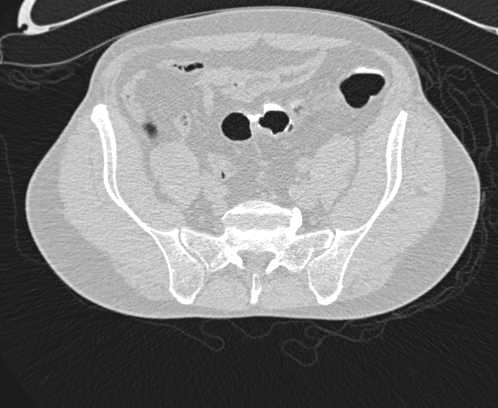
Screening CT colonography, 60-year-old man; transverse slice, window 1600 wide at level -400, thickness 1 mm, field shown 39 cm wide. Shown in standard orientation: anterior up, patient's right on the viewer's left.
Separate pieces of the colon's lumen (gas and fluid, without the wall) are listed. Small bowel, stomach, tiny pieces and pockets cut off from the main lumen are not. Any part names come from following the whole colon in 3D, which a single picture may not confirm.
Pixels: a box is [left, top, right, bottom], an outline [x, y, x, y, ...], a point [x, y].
Position: prone (lying on the front), as the fluid layers on the anterior side.
Height: about 6 cm below the top of the iliac crests. The open lumen of the colon shows in 3 places.
1. Sigmoid colon, near the midline: [222, 113, 250, 139]; 2.0 cm wide; gas, with bright residue at its wall.
2. Sigmoid colon, near the midline: [260, 104, 288, 132]; 1.7 cm wide; about 25% fluid, contrast-tagged, about 620 HU, up to 8 mm deep, fluid at [264, 104, 283, 113].
3. Sigmoid colon, on the patient's left: [340, 67, 383, 107]; 2.2 cm wide; about 15% fluid, tagged (430 HU), up to 8 mm deep, fluid at [353, 67, 382, 76].